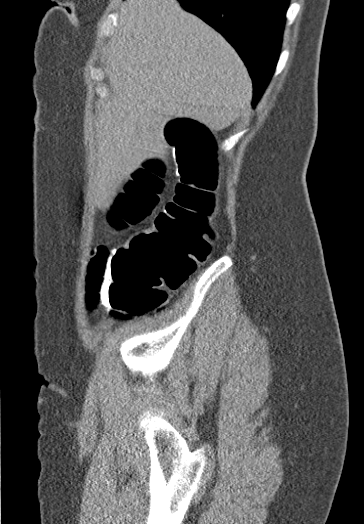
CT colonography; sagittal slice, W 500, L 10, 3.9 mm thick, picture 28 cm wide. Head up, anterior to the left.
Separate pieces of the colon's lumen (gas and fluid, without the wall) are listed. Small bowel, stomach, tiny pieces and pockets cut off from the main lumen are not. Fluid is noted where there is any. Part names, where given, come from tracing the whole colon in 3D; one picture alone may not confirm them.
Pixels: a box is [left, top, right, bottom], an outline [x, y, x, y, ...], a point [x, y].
The fluid lies against the front wall of the bowel, so the patient is prone (face down).
The plane lies 10 cm right of the midline. 6 separate pieces of colon lumen.
| Part | Place | Width | Content |
| --- | --- | --- | --- |
| cecum near the ascending colon | outline [168, 204, 206, 219, 206, 230, 200, 232, 209, 246, 204, 258, 199, 259, 191, 252, 185, 254, 195, 266, 175, 288, 163, 275, 158, 275, 159, 284, 149, 287, 163, 292, 165, 299, 150, 308, 132, 312, 106, 305, 102, 298, 103, 283, 116, 285, 112, 275, 106, 276, 117, 253, 113, 251, 128, 251, 133, 239, 140, 235, 159, 234, 155, 222, 160, 214, 179, 220, 167, 210] | 3.4 cm | about 5% fluid, tagged (800 HU), up to 8 mm deep, fluid at [106, 267, 112, 276] and [102, 282, 111, 305] |
| transverse colon | [110, 214, 124, 226] | 0.6 cm | gas |
| transverse colon near the hepatic flexure | outline [140, 170, 144, 170, 158, 178, 162, 185, 159, 191, 149, 189, 158, 199, 148, 209, 149, 213, 131, 223, 118, 213, 114, 207, 122, 194, 134, 202, 136, 201, 126, 188, 131, 182, 136, 184, 143, 183, 132, 176] | 1.6 cm | gas |
| transverse colon near the hepatic flexure | [145, 163, 162, 175] | 0.7 cm | gas |
| hepatic flexure running into the ascending colon | [165, 120, 216, 188] | 3.0 cm | gas-filled; some tagged residue lies along the wall |
| ascending colon | outline [178, 184, 191, 189, 210, 193, 212, 197, 212, 206, 209, 213, 182, 205, 175, 201, 174, 198, 177, 194, 176, 188] | 1.5 cm | gas |